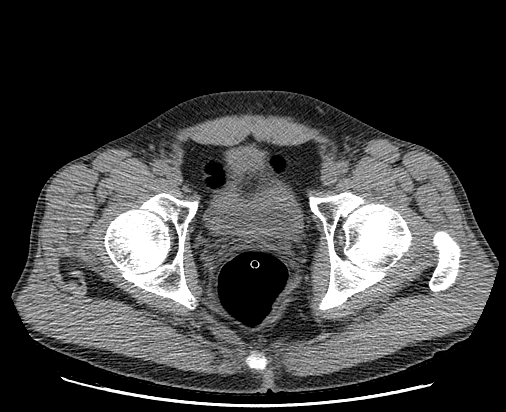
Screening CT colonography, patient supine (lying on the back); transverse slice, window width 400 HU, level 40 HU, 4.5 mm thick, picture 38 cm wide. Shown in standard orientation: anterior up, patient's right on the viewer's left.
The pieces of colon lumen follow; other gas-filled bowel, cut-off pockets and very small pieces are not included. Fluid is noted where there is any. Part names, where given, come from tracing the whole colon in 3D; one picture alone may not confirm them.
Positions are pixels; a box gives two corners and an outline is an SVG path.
Height: about 16 cm below the iliac crests. Colon lumen: one piece.
1. Rectum, near the midline: x1=219 y1=253 x2=286 y2=322; 4.2 cm wide.